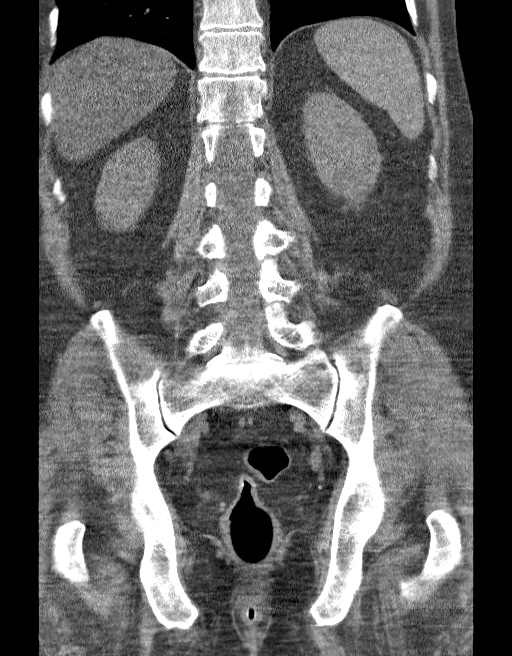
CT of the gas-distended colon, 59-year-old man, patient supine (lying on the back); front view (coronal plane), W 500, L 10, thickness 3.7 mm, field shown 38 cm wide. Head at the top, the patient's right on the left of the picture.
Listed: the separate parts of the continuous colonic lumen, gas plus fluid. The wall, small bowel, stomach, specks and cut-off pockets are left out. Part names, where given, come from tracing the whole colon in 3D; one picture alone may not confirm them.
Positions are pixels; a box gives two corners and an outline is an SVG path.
Colon lumen: 2 pieces.
Colon, near the midline, at outline M246 484L249 486L247 491L251 500V508L257 509L268 518L270 529L267 547L263 553H258L260 555L256 557L254 555L253 558H246L236 547L233 535L234 521L231 519L235 508L242 499Z: 2.8 cm wide, no fluid. Colon, near the midline, at x1=250 y1=448 x2=287 y2=477: 1.8 cm wide, gas only.